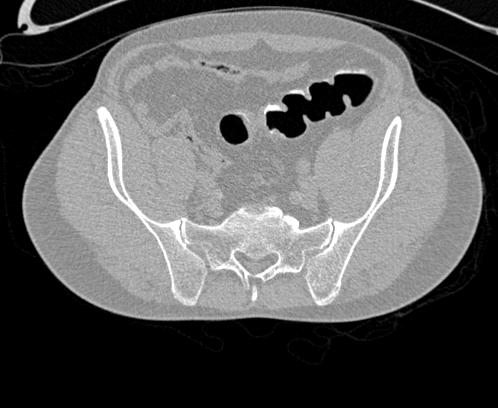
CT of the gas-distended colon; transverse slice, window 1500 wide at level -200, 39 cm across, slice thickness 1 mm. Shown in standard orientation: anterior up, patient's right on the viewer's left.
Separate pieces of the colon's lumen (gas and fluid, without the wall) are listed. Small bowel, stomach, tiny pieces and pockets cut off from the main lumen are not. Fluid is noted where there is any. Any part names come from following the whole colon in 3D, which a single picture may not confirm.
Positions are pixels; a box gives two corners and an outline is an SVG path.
Position: prone (face down), as the fluid layers on the anterior side.
Level: about 7 cm below the iliac crests. Colon lumen: 2 pieces.
1. Sigmoid colon, near the midline: x1=220 y1=115 x2=247 y2=143; 1.8 cm wide.
2. Sigmoid colon, on the patient's left: outline M340 70H364L371 80L370 89L359 104L353 105L350 96L343 93L341 99L344 109L340 113L333 115L326 110L324 117L317 120L303 113L301 118L305 128L295 136H287L275 126L269 127L265 111L267 106L276 105L285 113L289 108L283 98L293 90L302 91V96L310 101V87L323 82L333 86Z; 2.1 cm wide; 10% of it is fluid, tagged bright, near 320 HU, up to 5 mm deep, fluid at x1=337 y1=70 x2=366 y2=75, x1=289 y1=90 x2=303 y2=95 and x1=265 y1=105 x2=281 y2=112.